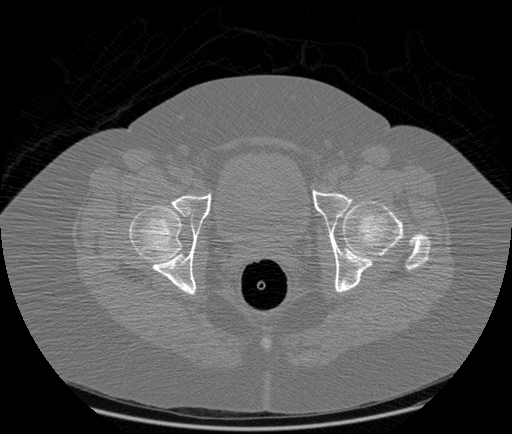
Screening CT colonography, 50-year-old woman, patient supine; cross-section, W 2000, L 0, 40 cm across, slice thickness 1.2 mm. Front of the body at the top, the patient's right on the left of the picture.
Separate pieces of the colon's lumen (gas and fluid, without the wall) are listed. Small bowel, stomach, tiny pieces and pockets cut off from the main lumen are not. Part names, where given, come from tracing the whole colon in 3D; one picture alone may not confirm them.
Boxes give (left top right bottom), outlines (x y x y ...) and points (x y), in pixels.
Level: about 14 cm below the top of the iliac crests. Colon lumen: one piece.
1. Rectum, near the midline: (242 260 286 309); 3.4 cm wide; gas only.
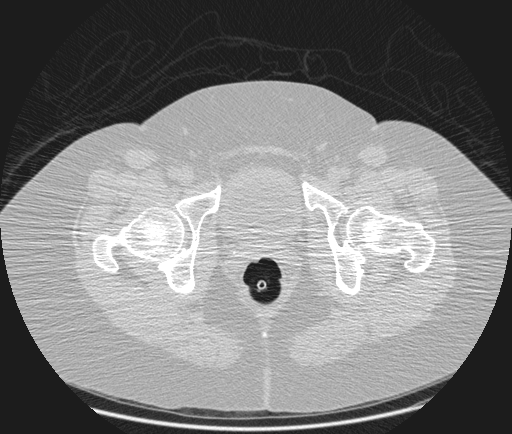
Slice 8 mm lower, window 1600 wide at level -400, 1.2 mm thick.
Colon lumen: one piece.
1. Rectum, near the midline: (244 259 280 302); 1.6 cm wide; gas, with bright residue at its wall.
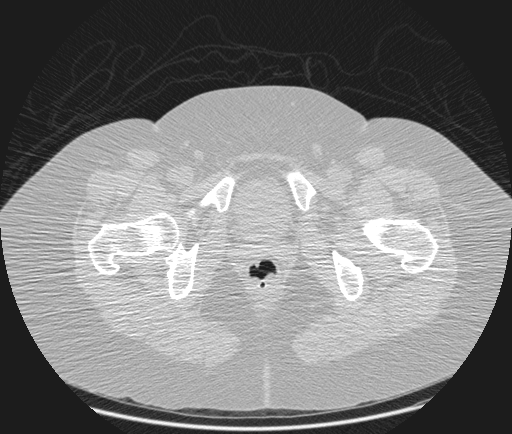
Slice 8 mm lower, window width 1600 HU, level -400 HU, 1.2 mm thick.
Colon lumen: one piece.
1. Rectum, near the midline: (250 261 274 278); 0.7 cm wide; filled with gas.